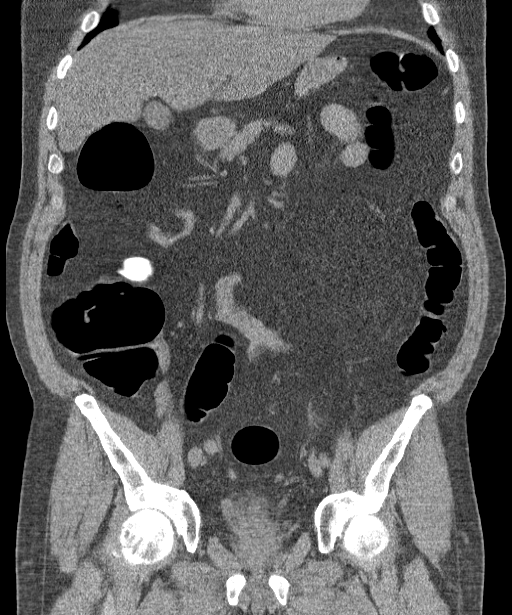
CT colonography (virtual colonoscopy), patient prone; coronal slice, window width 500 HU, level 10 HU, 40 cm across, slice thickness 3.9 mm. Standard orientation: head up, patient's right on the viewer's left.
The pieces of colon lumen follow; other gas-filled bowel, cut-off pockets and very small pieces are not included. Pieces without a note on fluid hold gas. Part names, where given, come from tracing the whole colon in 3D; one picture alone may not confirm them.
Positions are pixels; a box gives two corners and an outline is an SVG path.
The open lumen of the colon shows in 13 places.
| Part | Side | Place | Width | Content |
| --- | --- | --- | --- | --- |
| ascending colon | on the patient's right | x1=54 y1=283 x2=163 y2=351 | 3.7 cm | gas |
| hepatic flexure | on the patient's right | x1=78 y1=124 x2=152 y2=189 | 4.8 cm | gas |
| ascending colon running into the cecum | on the patient's right | outline M143 349L151 352L156 363L152 373L145 377L130 394L121 393L117 385H109L90 373L85 365L88 362Z | 2.8 cm | gas |
| ascending colon | on the patient's right | x1=120 y1=257 x2=151 y2=280 | 1.7 cm | filled with fluid, contrast-tagged, about 1000 HU |
| sigmoid colon | on the patient's right | x1=187 y1=345 x2=233 y2=408 | 2.8 cm | gas |
| upper rectum or lowest sigmoid colon | near the midline | x1=233 y1=427 x2=276 y2=463 | 2.8 cm | gas |
| transverse colon | on the patient's left | x1=367 y1=127 x2=389 y2=147 | 1.5 cm | gas |
| transverse colon | on the patient's left | x1=369 y1=107 x2=388 y2=123 | 1.3 cm | gas |
| transverse colon | on the patient's left | x1=371 y1=151 x2=388 y2=165 | 1.1 cm | gas |
| left colic (splenic) flexure running into the transverse colon | on the patient's left | outline M383 54H391L396 58L395 74L397 75L396 81L399 86L398 89L391 86L388 83V81L375 69V64L373 60Z | 1.6 cm | gas |
| descending colon near the sigmoid colon | on the patient's left | outline M426 319L439 321L441 325L440 332L435 341L431 339L425 341L432 348L431 351L426 350L419 352L426 367L412 371L399 364L398 355L404 345L416 334L422 320Z | 1.6 cm | gas |
| left colic (splenic) flexure | on the patient's left | x1=401 y1=54 x2=435 y2=88 | 1.9 cm | gas |
| descending colon | on the patient's left | outline M420 202L427 204L432 218L444 229V234L459 254V263L454 266L456 269L460 268L457 269L458 280L454 288L450 287L446 291L451 294L449 301L432 300L427 290L430 269H443L447 265L443 262L434 264L429 260L428 252L438 249V244L424 245L421 242L417 222L413 216L414 207Z | 1.8 cm | gas |